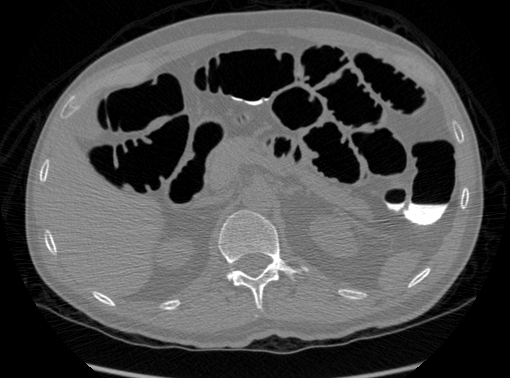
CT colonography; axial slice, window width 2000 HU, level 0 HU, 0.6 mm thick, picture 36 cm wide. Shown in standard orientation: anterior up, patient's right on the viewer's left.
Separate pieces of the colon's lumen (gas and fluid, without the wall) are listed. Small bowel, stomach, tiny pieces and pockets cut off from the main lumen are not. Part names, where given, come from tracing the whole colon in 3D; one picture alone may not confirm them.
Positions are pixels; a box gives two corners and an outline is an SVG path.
Patient supine: fluid settles along the posterior wall.
Level: about 12 cm above the iliac crests. Colon lumen: 6 pieces.
Transverse colon running into the right colic (hepatic) flexure, on the patient's right, at outline M185 115L188 129L183 151L170 174L166 178L161 174L158 176L157 188L152 189L144 183L145 191L141 192L125 181L117 185L91 162L90 153L94 148L110 146L115 170L119 167L117 146L121 145L125 154L128 152L125 143L128 140L135 147L138 139L150 145L153 141L147 136Z: 2.7 cm wide, no fluid. Transverse colon, on the patient's right, at outline M163 74L171 75L178 83L182 99L180 110L156 116L140 129L123 130L119 124L114 130L106 109V127L101 124L98 118L99 107L102 101L104 108L107 107L111 93L149 81L151 86L155 85L158 77Z: 2.9 cm wide, gas-filled, no fluid. Transverse colon, on the patient's right, at x1=195 y1=68 x2=205 y2=89: 0.7 cm wide, gas only. Transverse colon, near the midline, at x1=208 y1=49 x2=293 y2=104: 3.8 cm wide, about 5% fluid, tagged bright, near 730 HU, fluid at x1=231 y1=95 x2=268 y2=104. Descending colon near the left colic (splenic) flexure, on the patient's left, at x1=386 y1=190 x2=406 y2=216: 1.3 cm wide, about 50% fluid, contrast-tagged, about 870 HU, up to 12 mm deep, fluid at x1=387 y1=200 x2=406 y2=216. Descending colon, on the patient's left, at x1=411 y1=141 x2=454 y2=224: 2.7 cm wide, fluid fills about 25%, tagged bright, near 1260 HU, up to 18 mm deep, fluid at x1=411 y1=200 x2=447 y2=224.
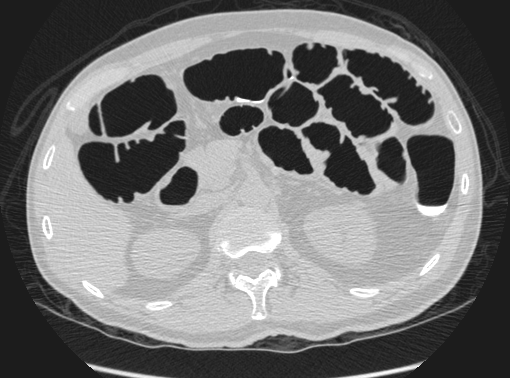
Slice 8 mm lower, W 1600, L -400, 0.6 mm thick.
The open lumen of the colon shows in 5 places.
Transverse colon running into the right colic (hepatic) flexure, on the patient's right, at outline M176 121L183 122V135L174 133L173 136L184 140V147L177 152L175 163L147 191L135 190L129 201L118 195L114 201L98 192L85 176L79 160L83 145L111 144L114 162L118 163L119 144L129 150L130 141L152 142Z: 3.0 cm wide, gas only. Transverse colon, on the patient's right, at x1=89 y1=106 x2=101 y2=134: 0.7 cm wide, filled with gas. Transverse colon, on the patient's right, at x1=101 y1=75 x2=175 y2=136: 3.1 cm wide, gas only. Transverse colon, near the midline, at x1=184 y1=49 x2=284 y2=102: 3.6 cm wide, under 5% fluid, tagged (750 HU), up to 5 mm deep, fluid at x1=236 y1=96 x2=249 y2=102. Descending colon, on the patient's left, at x1=407 y1=136 x2=453 y2=214: 2.9 cm wide, about 10% fluid, tagged (1130 HU), up to 8 mm deep, fluid at x1=418 y1=203 x2=445 y2=214.
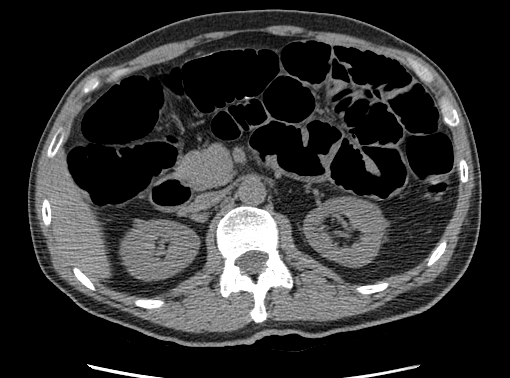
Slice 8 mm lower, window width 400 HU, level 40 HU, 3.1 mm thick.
5 separate pieces of colon lumen.
Right colic (hepatic) flexure, on the patient's right, at outline M154 143L171 146L175 150L173 162L168 166L160 165L157 173L150 172L147 183L123 200L95 202L92 193L77 181L70 167L69 157L75 149L82 150L86 161L92 156L91 146L113 150L121 159L123 150Z: 3.1 cm wide, no fluid. Transverse colon, on the patient's right, at x1=83 y1=77 x2=160 y2=141: 3.4 cm wide, no fluid. Transverse colon, on the patient's right, at x1=172 y1=71 x2=179 y2=89: 0.5 cm wide, filled with gas. Transverse colon, near the midline, at x1=183 y1=50 x2=277 y2=110: 3.2 cm wide, gas only. Descending colon, on the patient's left, at x1=407 y1=135 x2=451 y2=171: 2.5 cm wide, gas only.